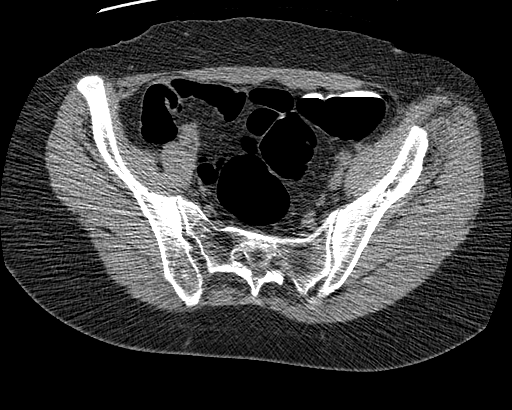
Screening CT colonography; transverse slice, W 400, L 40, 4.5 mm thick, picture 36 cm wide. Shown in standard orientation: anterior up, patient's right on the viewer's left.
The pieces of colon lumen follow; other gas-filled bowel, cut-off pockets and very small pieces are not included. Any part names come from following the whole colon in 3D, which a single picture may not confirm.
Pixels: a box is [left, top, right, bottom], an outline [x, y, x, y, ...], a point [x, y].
Position: prone (lying on the front), as the fluid layers on the anterior side.
The slice lies about 8 cm below the iliac crests. Colon lumen: 3 pieces.
Sigmoid colon near the rectum, near the midline, at [218, 157, 288, 222]: 3.7 cm wide, no fluid. Sigmoid colon, near the midline, at [261, 116, 313, 176]: 2.9 cm wide, gas only. Sigmoid colon, on the patient's left, at [299, 92, 383, 138]: 3.1 cm wide, about 15% fluid, tagged (740 HU), up to 6 mm deep, fluid at [304, 92, 379, 100].